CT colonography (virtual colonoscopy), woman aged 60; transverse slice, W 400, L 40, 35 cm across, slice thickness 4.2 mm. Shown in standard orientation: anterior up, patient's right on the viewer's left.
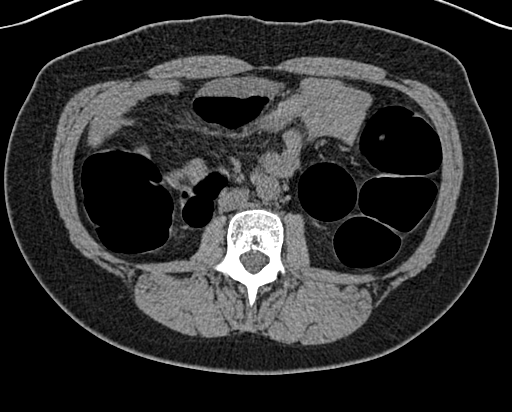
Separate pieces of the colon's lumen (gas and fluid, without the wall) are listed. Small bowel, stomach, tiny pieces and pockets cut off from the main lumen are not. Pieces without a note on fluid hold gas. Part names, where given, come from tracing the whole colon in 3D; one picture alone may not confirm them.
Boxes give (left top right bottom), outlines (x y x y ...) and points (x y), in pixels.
The fluid lies against the anterior wall of the bowel, so the patient is prone (face down).
The slice lies about 7 cm above the iliac crests. The open lumen of the colon shows in 7 places.
1. Colonic loop, on the patient's right: (82 153 171 251); 4.4 cm wide.
2. Colonic loop, near the midline: (195 76 283 124); 3.1 cm wide; about 55% fluid, not tagged, about 30 HU, up to 18 mm deep, fluid at (195 76 283 101).
3. Colonic loop, on the patient's left: (300 164 354 219); 3.7 cm wide.
4. Colonic loop, on the patient's left: (335 218 399 265); 2.9 cm wide.
5. Colonic loop, on the patient's left: (360 179 435 230); 3.2 cm wide.
6. Colonic loop, on the patient's left: outline (388 108 400 108 404 109 409 113 401 116 396 121 389 123 384 127 374 131 372 137 364 142 366 132 371 122 380 112); 1.1 cm wide.
7. Colonic loop, on the patient's left: (372 119 440 173); 3.5 cm wide.